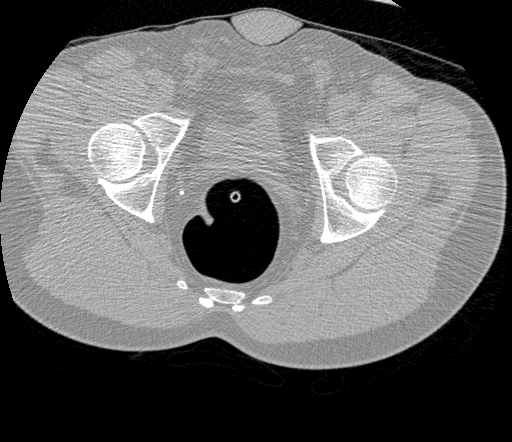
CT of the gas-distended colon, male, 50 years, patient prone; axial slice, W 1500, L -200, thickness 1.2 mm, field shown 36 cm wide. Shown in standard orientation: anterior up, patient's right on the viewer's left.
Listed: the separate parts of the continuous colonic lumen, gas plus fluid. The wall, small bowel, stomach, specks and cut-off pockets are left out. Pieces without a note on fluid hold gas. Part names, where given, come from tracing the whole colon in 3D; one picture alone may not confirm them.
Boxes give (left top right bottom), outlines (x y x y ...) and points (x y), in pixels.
Height: about 14 cm below the iliac crests. Colon lumen: one piece.
1. Rectum, near the midline: (183 179 278 282); 4.8 cm wide.